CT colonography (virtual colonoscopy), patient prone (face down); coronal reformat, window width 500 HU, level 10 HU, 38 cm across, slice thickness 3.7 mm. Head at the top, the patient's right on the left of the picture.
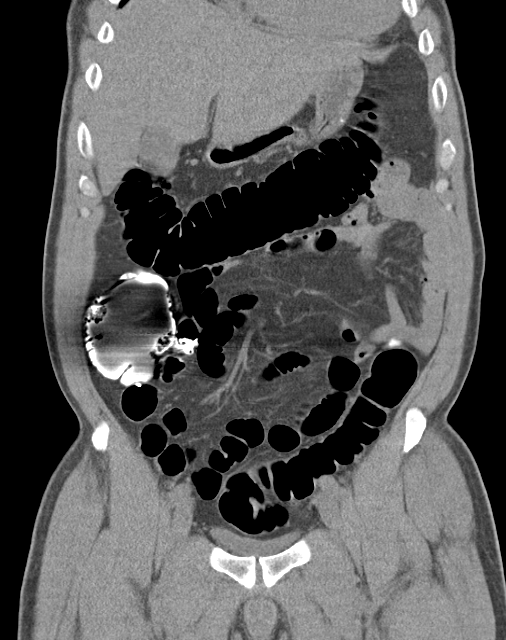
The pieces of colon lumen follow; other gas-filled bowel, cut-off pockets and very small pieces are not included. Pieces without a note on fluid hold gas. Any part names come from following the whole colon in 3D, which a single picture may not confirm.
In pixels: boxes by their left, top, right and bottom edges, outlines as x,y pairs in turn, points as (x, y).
8 separate pieces of colon lumen.
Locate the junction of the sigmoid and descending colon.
On the patient's left, outline (360,399,378,409,384,414,384,418,380,424,370,424,368,421,354,415,353,409), 1.3 cm wide; on the patient's left, (l=363, t=350, r=415, b=406), 3.1 cm wide.
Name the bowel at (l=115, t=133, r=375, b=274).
Transverse colon, 4.3 cm wide.
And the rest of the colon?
Cecum near the ascending colon, on the patient's right, (l=86, t=273, r=174, b=384), 5.4 cm wide, both gas and fluid.
Transverse colon, on the patient's right, (l=126, t=170, r=145, b=179), 0.7 cm wide.
Sigmoid colon, near the midline, outline (239,475,245,475,250,479,260,492,260,498,252,492,246,498,247,503,251,507,250,517,252,524,255,525,257,523,260,513,263,517,260,530,247,531,241,528,226,518,221,510,220,503,222,497,224,495,227,496,232,490,232,487,229,485,231,479), 2.0 cm wide.
Sigmoid colon, near the midline, (l=266, t=509, r=284, b=529), 0.7 cm wide.
Sigmoid colon, on the patient's left, outline (349,417,377,431,377,434,367,443,358,440,360,447,356,452,351,451,350,460,340,462,332,457,334,469,331,472,317,475,311,473,312,488,308,494,297,497,289,486,288,497,281,497,275,487,274,469,277,465,286,465,302,451,323,444,344,426), 2.0 cm wide.